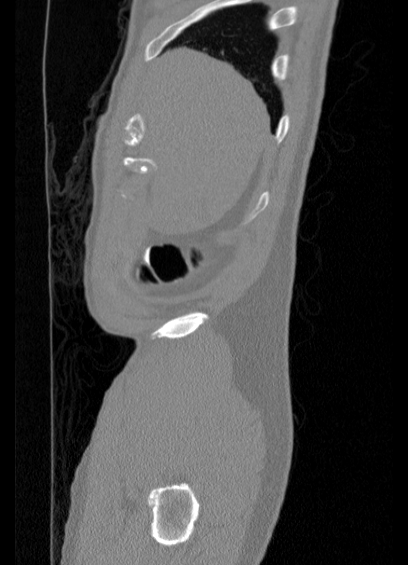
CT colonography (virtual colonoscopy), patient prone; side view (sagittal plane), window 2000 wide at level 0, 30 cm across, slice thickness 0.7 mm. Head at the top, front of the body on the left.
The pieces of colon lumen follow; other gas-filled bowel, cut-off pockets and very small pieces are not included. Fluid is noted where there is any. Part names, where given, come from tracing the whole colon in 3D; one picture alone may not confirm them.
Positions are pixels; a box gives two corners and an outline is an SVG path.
The plane lies 12 cm right of the midline. Colon lumen: 2 pieces.
| Part | Place | Width | Content |
| --- | --- | --- | --- |
| ascending colon | x1=141 y1=266 x2=155 y2=281 | 0.5 cm | gas |
| ascending colon | x1=144 y1=245 x2=186 y2=280 | 2.2 cm | about 5% fluid, contrast-tagged, about 870 HU, up to 5 mm deep, fluid at x1=144 y1=250 x2=150 y2=261 |